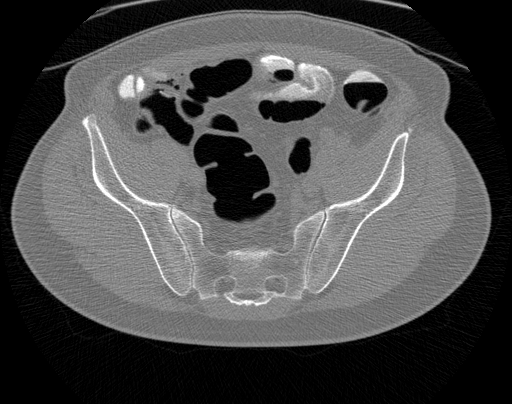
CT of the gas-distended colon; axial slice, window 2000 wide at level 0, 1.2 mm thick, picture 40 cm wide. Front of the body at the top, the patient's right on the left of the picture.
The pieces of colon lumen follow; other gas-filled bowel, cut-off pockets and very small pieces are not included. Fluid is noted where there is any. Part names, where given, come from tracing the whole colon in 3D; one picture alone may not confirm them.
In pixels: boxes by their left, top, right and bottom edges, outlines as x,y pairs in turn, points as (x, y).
Position: prone (face down), as the fluid layers on the front side.
Height: about 7 cm below the top of the iliac crests. The open lumen of the colon shows in 6 places.
1. Sigmoid colon, on the patient's right: (l=182, t=101, r=202, b=116); 1.0 cm wide.
2. Sigmoid colon, on the patient's right: outline (236,59,247,61,251,68,250,76,243,83,219,96,206,95,206,101,199,102,187,93,188,90,195,88,190,75,194,70,206,66,216,67,224,61); 2.3 cm wide.
3. Rectosigmoid region, near the midline: outline (205,134,242,139,250,146,251,150,242,154,257,156,268,176,268,185,255,191,251,199,271,194,274,201,268,209,238,221,217,214,214,206,217,199,208,191,206,170,217,167,218,163,213,160,201,166,194,155,197,141); 3.5 cm wide.
4. Sigmoid colon, on the patient's right: (l=212, t=115, r=237, b=131); 1.1 cm wide.
5. Sigmoid colon, on the patient's left: (l=289, t=138, r=309, b=172); 1.5 cm wide.
6. Sigmoid colon, on the patient's left: (l=343, t=70, r=386, b=111); 2.2 cm wide; 30% of it is fluid, contrast-tagged, about 600 HU, up to 13 mm deep, fluid at (l=343, t=70, r=383, b=86).